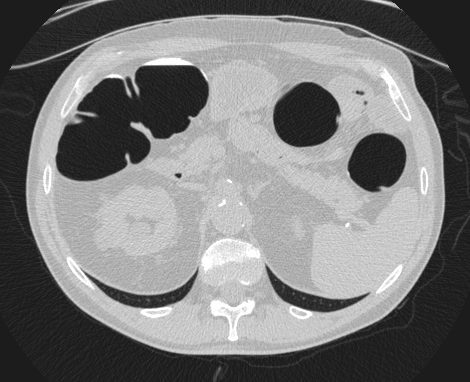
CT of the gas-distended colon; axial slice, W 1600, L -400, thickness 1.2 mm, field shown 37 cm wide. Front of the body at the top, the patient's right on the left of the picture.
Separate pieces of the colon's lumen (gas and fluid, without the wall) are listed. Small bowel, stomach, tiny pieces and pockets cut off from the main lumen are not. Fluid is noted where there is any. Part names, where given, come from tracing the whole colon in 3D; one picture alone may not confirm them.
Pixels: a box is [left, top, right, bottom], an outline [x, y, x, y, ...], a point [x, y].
Position: prone, as the fluid layers on the anterior side.
The slice lies about 14 cm above the iliac crests. Colon lumen: 3 pieces.
1. Colonic loop, on the patient's right: outline [164, 58, 191, 63, 207, 84, 205, 103, 196, 115, 187, 116, 186, 127, 168, 137, 155, 137, 141, 121, 131, 120, 129, 126, 149, 142, 143, 158, 132, 162, 127, 151, 122, 168, 94, 179, 64, 175, 58, 169, 56, 156, 65, 127, 81, 123, 84, 120, 78, 115, 98, 116, 78, 109, 83, 99, 105, 79, 121, 80, 131, 98, 127, 78, 139, 97, 137, 70, 144, 63]; 5.0 cm wide; a little fluid, tagged bright, near 700 HU, up to 6 mm deep, fluid at [144, 58, 191, 65].
2. Colonic loop, on the patient's left: [274, 83, 339, 146]; 4.6 cm wide.
3. Colonic loop, on the patient's left: [348, 134, 405, 190]; 4.0 cm wide.